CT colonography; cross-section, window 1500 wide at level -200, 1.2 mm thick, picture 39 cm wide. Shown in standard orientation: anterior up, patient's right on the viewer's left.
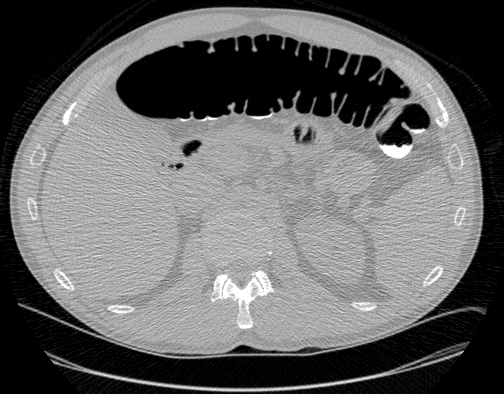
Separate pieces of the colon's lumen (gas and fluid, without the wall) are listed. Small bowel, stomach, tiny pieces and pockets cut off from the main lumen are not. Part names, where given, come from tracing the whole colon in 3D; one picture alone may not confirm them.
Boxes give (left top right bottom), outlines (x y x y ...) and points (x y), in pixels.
Patient supine (lying on the back): fluid settles along the back wall.
Height: about 11 cm above the iliac crests. 2 separate pieces of colon lumen.
1. Loop of colon, across the midline: outline (260 35 267 41 270 35 281 37 282 50 286 38 296 41 296 57 301 43 308 44 310 61 313 46 326 48 325 68 332 49 345 52 339 75 352 55 359 56 355 76 363 56 373 57 380 66 367 80 381 72 380 86 389 69 408 95 391 96 367 127 371 104 359 125 353 124 355 110 344 122 339 114 348 93 335 112 336 90 329 93 325 116 313 112 316 96 307 112 297 109 299 89 290 107 278 97 280 108 271 106 267 114 247 114 246 98 239 113 232 101 228 113 202 118 192 110 185 118 147 116 119 96 122 73 147 55 194 41 208 43 210 54 215 42 229 38 237 52 242 36 256 52 254 39); 5.3 cm wide; gas-filled; some tagged residue lies along the wall.
2. Loop of colon, on the patient's left: outline (414 104 419 105 428 116 427 129 424 132 413 132 412 128 404 120 401 121 400 126 407 131 411 139 410 149 403 156 393 157 382 149 382 139 378 139 392 126 407 107 405 106 408 107); 2.3 cm wide; fluid fills about 30%, tagged (1060 HU), up to 13 mm deep, fluid at (412 127 427 132) and (382 142 410 157).